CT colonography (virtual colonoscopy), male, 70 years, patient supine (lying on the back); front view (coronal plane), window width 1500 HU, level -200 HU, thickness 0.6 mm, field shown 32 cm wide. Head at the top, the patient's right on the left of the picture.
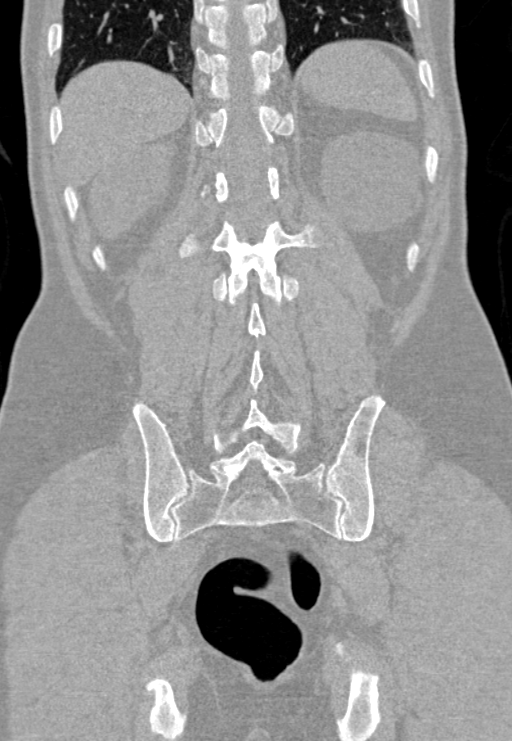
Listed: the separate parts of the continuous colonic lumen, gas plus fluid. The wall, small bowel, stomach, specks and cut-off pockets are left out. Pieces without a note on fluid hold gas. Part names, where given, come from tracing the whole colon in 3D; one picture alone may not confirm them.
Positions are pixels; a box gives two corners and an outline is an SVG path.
Colon lumen: 2 pieces.
1. Loop of colon, near the midline: outline M232 559L250 560L267 571L262 586L234 585V594L268 602L300 633L296 657L273 678L262 680L249 664L210 644L198 624L196 605L202 580L221 562Z; 4.0 cm wide.
2. Loop of colon, on the patient's left: x1=291 y1=555 x2=319 y2=609; 1.7 cm wide.